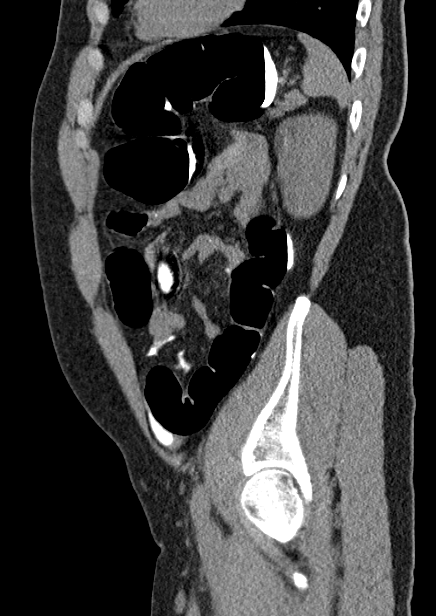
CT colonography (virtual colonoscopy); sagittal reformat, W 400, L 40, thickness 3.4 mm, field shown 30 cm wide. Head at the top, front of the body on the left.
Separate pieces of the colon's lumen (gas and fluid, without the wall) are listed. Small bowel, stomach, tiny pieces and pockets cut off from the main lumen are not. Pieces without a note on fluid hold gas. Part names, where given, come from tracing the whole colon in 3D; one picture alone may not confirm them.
Boxes give (left top right bottom), outlines (x y x y ...) and points (x y), in pixels.
The fluid lies against the back wall of the bowel, so the patient is supine (lying on the back).
The plane lies 9 cm left of the midline. The open lumen of the colon shows in 5 places.
1. Transverse colon: (106 138 193 203); 4.2 cm wide; fluid fills about 5%, contrast-tagged, about 850 HU, up to 5 mm deep, fluid at (186 148 193 177).
2. Transverse colon: (107 251 150 325); 2.5 cm wide.
3. Stretch from the descending colon to the transverse colon: outline (236 34 265 47 276 73 272 100 267 106 256 105 258 115 227 120 212 109 216 91 224 82 239 78 236 72 225 75 209 93 197 99 189 95 191 106 185 110 175 107 170 96 164 94 161 110 176 122 169 133 130 133 130 125 115 120 115 96 134 64 141 64 155 77 157 73 149 61 152 56 190 42 197 42 204 54 207 49 202 41 208 36 218 39); 3.5 cm wide; fluid fills about 5%, tagged (1020 HU), up to 13 mm deep, fluid at (259 48 277 106).
4. Sigmoid colon near the descending colon: outline (232 327 258 335 244 367 198 428 188 432 167 428 154 415 146 395 151 372 155 369 169 372 178 385 180 403 185 405 187 401 194 410 196 401 190 394 192 379 203 368 213 375 218 373 210 363 211 350 215 340); 2.6 cm wide; gas-filled; some tagged residue lies along the wall.
5. Descending colon: outline (258 221 267 223 271 232 280 231 288 235 292 262 275 285 263 281 259 283 269 292 271 300 262 322 256 326 238 321 231 306 236 269 245 262 267 257 265 253 257 254 251 250 249 231); 2.6 cm wide; fluid fills about 5%, tagged (690 HU), up to 5 mm deep, fluid at (285 234 292 268).